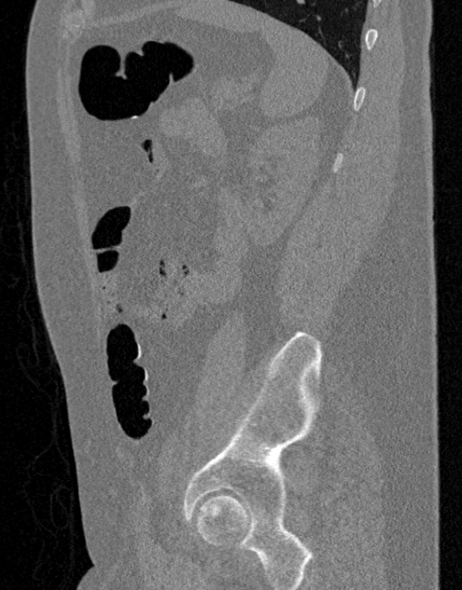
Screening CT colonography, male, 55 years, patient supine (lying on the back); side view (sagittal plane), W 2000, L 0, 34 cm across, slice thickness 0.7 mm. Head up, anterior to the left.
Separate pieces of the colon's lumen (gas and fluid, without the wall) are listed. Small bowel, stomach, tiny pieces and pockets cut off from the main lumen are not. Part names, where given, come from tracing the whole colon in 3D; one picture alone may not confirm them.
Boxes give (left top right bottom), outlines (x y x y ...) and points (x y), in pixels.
The plane lies 8 cm left of the midline. The open lumen of the colon shows in 2 places.
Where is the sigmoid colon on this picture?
Outline (119 325 127 326 133 334 136 356 131 361 143 370 141 383 145 393 140 398 146 401 148 410 141 416 143 420 150 420 150 425 139 437 132 437 125 432 118 420 113 398 113 387 118 381 112 379 109 373 107 347 108 335), 2.2 cm wide, gas-filled; some tagged residue lies along the wall.
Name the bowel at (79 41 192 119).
Left colic (splenic) flexure running into the transverse colon, 3.2 cm wide, filled with gas.